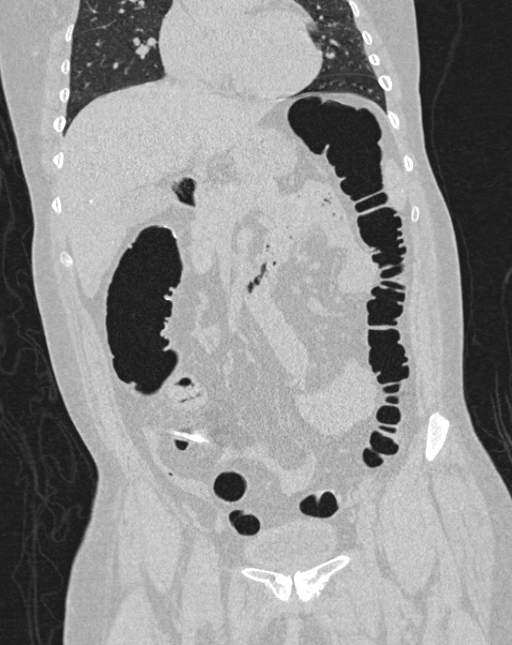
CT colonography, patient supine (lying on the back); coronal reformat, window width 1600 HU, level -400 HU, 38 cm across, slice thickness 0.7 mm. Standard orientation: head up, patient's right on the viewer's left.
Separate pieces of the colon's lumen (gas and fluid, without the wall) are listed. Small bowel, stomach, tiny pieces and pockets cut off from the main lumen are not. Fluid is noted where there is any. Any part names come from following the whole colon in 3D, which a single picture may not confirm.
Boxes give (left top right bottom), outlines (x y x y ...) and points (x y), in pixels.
Colon lumen: 11 pieces.
1. Ascending colon near the cecum, on the patient's right: (106 227 181 392); 4.3 cm wide.
2. Sigmoid colon, near the midline: (214 473 244 500); 1.9 cm wide.
3. Sigmoid colon, near the midline: (230 511 259 534); 1.4 cm wide.
4. Descending colon running into the splenic flexure, on the patient's left: outline (310 98 318 98 321 104 336 102 355 110 363 108 374 117 380 131 376 141 380 151 379 190 353 199 341 186 346 177 338 176 328 159 330 145 327 143 316 153 294 131 289 110 295 102); 3.7 cm wide.
5. Sigmoid colon, on the patient's left: (300 492 337 516); 1.3 cm wide.
6. Descending colon, on the patient's left: outline (380 193 383 193 386 197 383 203 361 211 358 211 356 209 356 205 361 201); 0.8 cm wide.
7. Descending colon, on the patient's left: outline (382 208 393 210 394 218 398 216 400 226 396 230 401 234 396 239 402 241 398 243 397 247 405 249 399 255 402 258 396 265 400 266 400 271 385 278 381 275 382 272 395 265 388 263 380 266 373 259 373 255 382 252 363 239 358 225 359 216); 2.6 cm wide.
8. Sigmoid-descending junction, on the patient's left: outline (374 432 377 432 381 436 391 439 393 444 397 446 397 449 393 453 375 451 374 452 381 459 381 463 378 465 370 466 364 460 363 453 365 449 372 452 375 451 370 441 371 435); 1.2 cm wide.
9. Descending colon, on the patient's left: (367 282 403 325); 2.0 cm wide.
10. Descending colon near the sigmoid colon, on the patient's left: (368 329 408 383); 2.4 cm wide.
11. Sigmoid-descending junction, on the patient's left: (377 406 399 423); 1.3 cm wide.